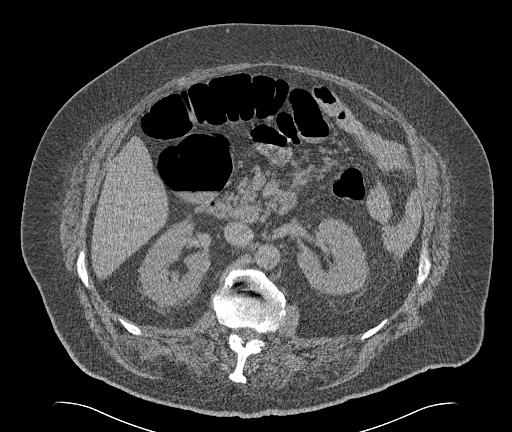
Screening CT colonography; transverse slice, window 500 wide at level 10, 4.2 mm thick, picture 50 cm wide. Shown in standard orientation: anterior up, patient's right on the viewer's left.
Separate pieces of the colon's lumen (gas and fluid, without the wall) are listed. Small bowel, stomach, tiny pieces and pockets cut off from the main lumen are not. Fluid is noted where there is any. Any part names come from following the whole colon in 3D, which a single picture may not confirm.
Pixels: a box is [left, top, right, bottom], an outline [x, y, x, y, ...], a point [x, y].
Position: supine, as the fluid layers on the back side.
Level: about 10 cm above the iliac crests. Colon lumen: 4 pieces.
1. Loop of colon, on the patient's right: [142, 95, 190, 137]; 3.3 cm wide.
2. Loop of colon, on the patient's right: [160, 135, 231, 208]; 5.1 cm wide; 20% of it is fluid, untagged (40 HU), up to 21 mm deep, fluid at [172, 188, 222, 208].
3. Loop of colon, across the midline: [189, 74, 286, 123]; 3.5 cm wide.
4. Loop of colon, on the patient's left: [334, 169, 363, 197]; 2.0 cm wide.
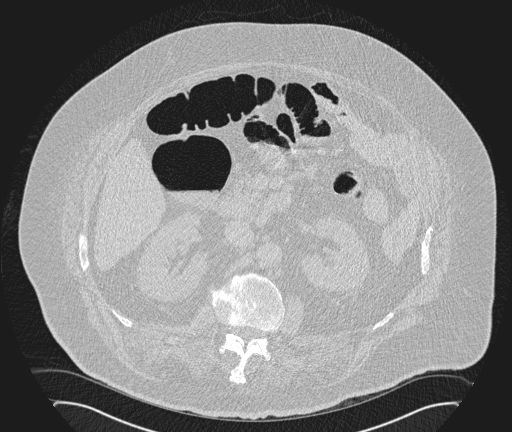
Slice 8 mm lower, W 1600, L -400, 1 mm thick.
Colon lumen: 3 pieces.
1. Loop of colon, on the patient's right: outline [241, 74, 254, 79, 252, 90, 256, 97, 259, 78, 271, 81, 274, 89, 271, 97, 257, 103, 249, 112, 242, 110, 237, 120, 227, 112, 228, 121, 220, 126, 209, 125, 206, 118, 203, 128, 195, 123, 194, 129, 188, 129, 188, 124, 183, 122, 176, 133, 158, 133, 149, 127, 149, 112, 164, 100, 180, 93, 188, 100, 191, 89, 199, 84, 224, 77, 230, 77, 234, 82]; 3.7 cm wide.
2. Loop of colon, on the patient's right: [152, 135, 230, 209]; 6.2 cm wide; fluid fills about 20%, not tagged, about 30 HU, up to 21 mm deep, fluid at [165, 189, 221, 209].
3. Loop of colon, on the patient's left: [334, 174, 356, 192]; 1.5 cm wide.
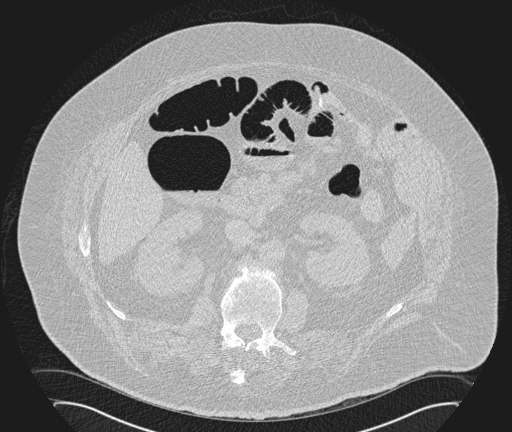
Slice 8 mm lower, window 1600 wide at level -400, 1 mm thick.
Colon lumen: 3 pieces.
1. Loop of colon, on the patient's right: [148, 135, 229, 206]; 6.6 cm wide; fluid fills about 20%, untagged (20 HU), up to 19 mm deep, fluid at [161, 188, 221, 206].
2. Loop of colon, on the patient's right: outline [226, 77, 234, 79, 236, 92, 239, 91, 240, 78, 252, 79, 256, 84, 256, 93, 236, 115, 229, 111, 228, 119, 223, 124, 211, 125, 207, 118, 206, 128, 199, 130, 195, 124, 192, 127, 194, 131, 183, 127, 157, 130, 150, 124, 150, 117, 159, 114, 159, 106, 174, 95, 210, 80, 220, 87, 221, 79]; 3.5 cm wide.
3. Loop of colon, on the patient's left: [329, 165, 359, 195]; 2.2 cm wide.